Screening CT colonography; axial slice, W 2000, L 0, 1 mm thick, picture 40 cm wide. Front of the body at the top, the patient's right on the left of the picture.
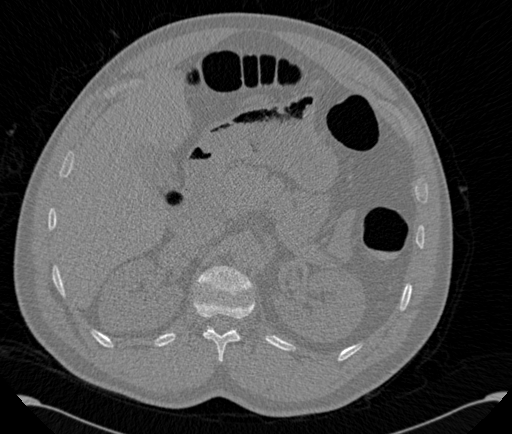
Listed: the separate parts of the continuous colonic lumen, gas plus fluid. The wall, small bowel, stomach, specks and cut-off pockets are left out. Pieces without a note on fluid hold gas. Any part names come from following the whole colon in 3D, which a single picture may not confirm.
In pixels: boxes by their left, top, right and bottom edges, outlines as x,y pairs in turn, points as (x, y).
Position: supine (lying on the back), as the fluid layers on the posterior side.
Level: about 12 cm above the top of the iliac crests. 7 separate pieces of colon lumen.
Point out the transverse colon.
Near the midline, (l=203, t=51, r=241, b=91), 2.8 cm wide; near the midline, (l=243, t=56, r=257, b=86), 1.1 cm wide; on the patient's left, (l=260, t=56, r=274, b=83), 1.1 cm wide; on the patient's left, (l=278, t=60, r=299, b=83), 1.4 cm wide; on the patient's left, (l=327, t=95, r=378, b=150), 3.5 cm wide.
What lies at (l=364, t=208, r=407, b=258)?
Descending colon, 3.2 cm wide, fluid fills about 10%, about 110 HU, up to 7 mm deep, fluid at (l=375, t=250, r=397, b=258).
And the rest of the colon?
Hepatic flexure, on the patient's right, (l=168, t=192, r=180, b=203), 0.8 cm wide.